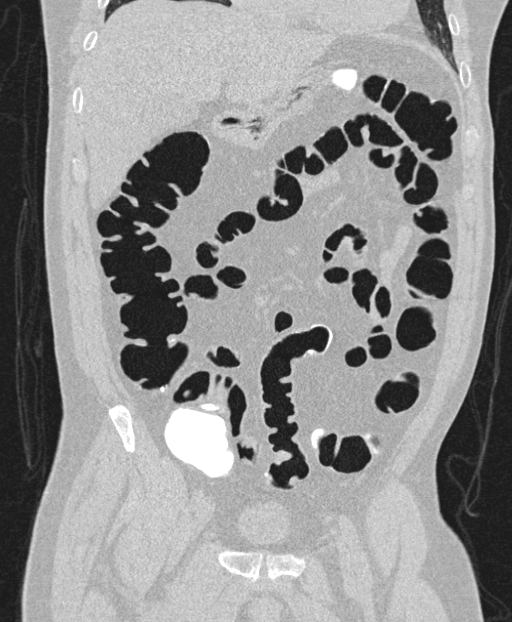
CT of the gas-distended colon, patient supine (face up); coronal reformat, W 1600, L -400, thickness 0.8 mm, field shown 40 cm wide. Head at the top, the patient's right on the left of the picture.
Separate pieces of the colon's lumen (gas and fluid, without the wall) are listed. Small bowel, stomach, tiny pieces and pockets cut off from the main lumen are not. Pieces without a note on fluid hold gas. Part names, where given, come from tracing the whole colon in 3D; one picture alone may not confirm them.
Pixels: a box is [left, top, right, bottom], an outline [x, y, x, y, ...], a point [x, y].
Colon lumen: 11 pieces.
1. Hepatic flexure running into the ascending colon, on the patient's right: outline [185, 132, 207, 144, 196, 187, 184, 195, 175, 182, 167, 182, 177, 195, 175, 207, 152, 201, 167, 218, 158, 226, 132, 221, 139, 227, 135, 235, 154, 237, 141, 247, 145, 253, 159, 246, 169, 255, 169, 270, 153, 275, 177, 283, 167, 296, 180, 296, 175, 305, 186, 310, 182, 330, 165, 337, 168, 348, 184, 344, 186, 355, 166, 383, 149, 388, 142, 385, 147, 377, 132, 379, 121, 363, 127, 345, 148, 345, 145, 338, 124, 334, 130, 329, 121, 321, 121, 308, 135, 296, 114, 291, 111, 282, 117, 277, 107, 276, 101, 262, 102, 253, 113, 251, 103, 242, 123, 237, 103, 236, 97, 221, 104, 211, 122, 215, 110, 206, 120, 196, 139, 206, 135, 196, 122, 191, 123, 182, 132, 184, 130, 169, 139, 160, 149, 167, 145, 153]; 3.8 cm wide; gas-filled; some tagged residue lies along the wall.
2. Cecum, on the patient's right: [165, 404, 233, 475]; 4.4 cm wide; fluid-filled, almost no gas, contrast-tagged, about 920 HU.
3. Sigmoid colon, near the midline: outline [317, 326, 329, 331, 325, 349, 322, 353, 313, 353, 315, 349, 308, 348, 300, 358, 290, 359, 289, 374, 277, 380, 282, 384, 290, 383, 290, 390, 284, 395, 289, 398, 293, 413, 286, 416, 286, 422, 296, 424, 290, 440, 307, 466, 304, 477, 293, 474, 286, 484, 289, 487, 282, 487, 275, 485, 269, 471, 272, 464, 279, 466, 293, 454, 282, 448, 275, 451, 275, 445, 269, 441, 270, 434, 278, 428, 268, 425, 265, 420, 266, 409, 272, 405, 263, 399, 261, 371, 273, 344, 293, 332, 308, 331]; 1.9 cm wide; gas, with bright residue at its wall.
4. Sigmoid colon, on the patient's left: outline [316, 430, 322, 430, 326, 437, 332, 433, 335, 434, 333, 459, 337, 456, 344, 438, 359, 437, 368, 450, 369, 460, 363, 467, 353, 471, 342, 471, 334, 468, 331, 464, 323, 464, 320, 461, 320, 444, 312, 442, 312, 434]; 2.3 cm wide; 10% of it is fluid, tagged bright, near 660 HU, fluid at [312, 431, 325, 444].
5. Left colic (splenic) flexure, on the patient's left: [331, 69, 355, 89]; 1.6 cm wide; fluid-filled, almost no gas, tagged bright, near 960 HU.
6. Left colic (splenic) flexure, on the patient's left: [364, 76, 385, 100]; 1.4 cm wide.
7. Sigmoid-descending junction, on the patient's left: [376, 373, 417, 412]; 2.2 cm wide.
8. Left colic (splenic) flexure, on the patient's left: outline [392, 80, 396, 83, 402, 84, 404, 87, 404, 92, 395, 107, 390, 112, 382, 106, 382, 99]; 1.3 cm wide.
9. Descending colon near the left colic (splenic) flexure, on the patient's left: outline [411, 92, 422, 94, 431, 106, 440, 101, 450, 108, 450, 113, 444, 119, 447, 122, 454, 118, 456, 127, 449, 136, 451, 151, 448, 156, 441, 159, 429, 157, 428, 154, 434, 149, 429, 147, 421, 150, 419, 143, 411, 139, 396, 120, 397, 111]; 3.0 cm wide.
10. Descending colon, on the patient's left: [397, 307, 434, 349]; 2.7 cm wide.
11. Descending colon, on the patient's left: [407, 239, 452, 297]; 2.7 cm wide.